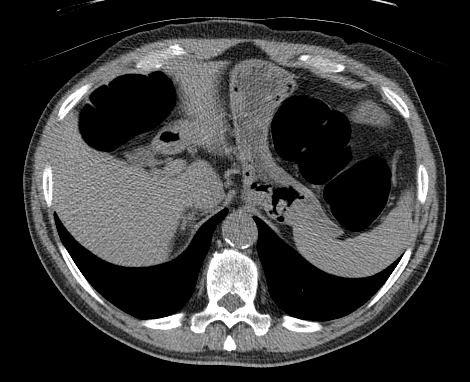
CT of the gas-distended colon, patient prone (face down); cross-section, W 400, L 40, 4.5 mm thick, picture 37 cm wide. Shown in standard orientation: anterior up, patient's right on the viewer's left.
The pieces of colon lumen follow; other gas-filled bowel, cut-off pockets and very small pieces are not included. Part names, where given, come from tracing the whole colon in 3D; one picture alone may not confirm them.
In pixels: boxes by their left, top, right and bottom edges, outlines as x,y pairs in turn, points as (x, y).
Height: about 18 cm above the iliac crests. The open lumen of the colon shows in 4 places.
1. Colon, on the patient's right: outline (133,75,146,77,163,103,165,112,144,129,139,126,135,130,120,128,123,134,109,145,94,145,82,130,85,114,93,109,114,122,93,102,94,95,105,87,117,100,111,83); 3.3 cm wide; filled with gas.
2. Colon, on the patient's right: outline (154,74,160,75,166,81,170,89,171,97,168,104,165,102,160,91,151,77); 0.9 cm wide; gas-filled, no fluid.
3. Colon, on the patient's left: (l=273, t=100, r=348, b=182); 3.1 cm wide; no fluid.
4. Colon, on the patient's left: (l=324, t=160, r=389, b=230); 4.1 cm wide; no fluid.